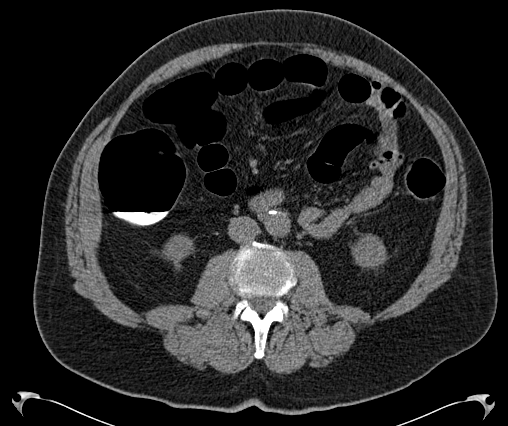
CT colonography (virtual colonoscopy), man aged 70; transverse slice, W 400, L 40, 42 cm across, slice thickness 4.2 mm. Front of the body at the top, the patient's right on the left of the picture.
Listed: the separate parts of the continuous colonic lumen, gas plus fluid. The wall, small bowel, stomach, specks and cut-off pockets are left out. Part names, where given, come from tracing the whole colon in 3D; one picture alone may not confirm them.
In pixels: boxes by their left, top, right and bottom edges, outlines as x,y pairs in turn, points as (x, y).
The fluid lies against the posterior wall of the bowel, so the patient is supine (face up).
Level: about 4 cm above the iliac crests. Colon lumen: 3 pieces.
Upper cecum or lowest ascending colon, on the patient's right, at (l=99, t=130, r=184, b=225): 5.5 cm wide, 10% of it is fluid, tagged (400 HU), up to 14 mm deep, fluid at (l=114, t=209, r=167, b=225). Transverse colon near the right colic (hepatic) flexure, on the patient's right, at outline (195,75,207,76,215,92,202,112,214,114,223,125,217,139,202,144,195,140,190,145,182,131,185,119,152,119,146,113,145,104,169,85): 3.3 cm wide, filled with gas. Descending colon, on the patient's left, at (l=408, t=160, r=444, b=196): 2.4 cm wide, no fluid.
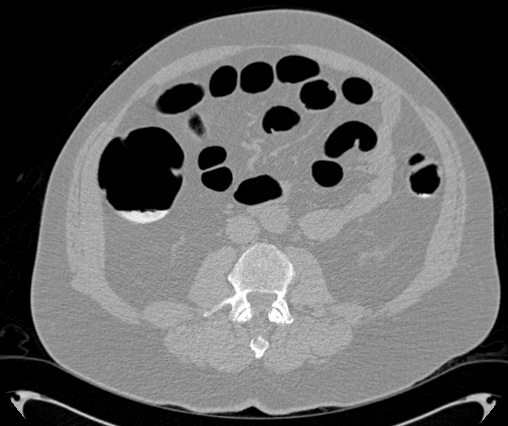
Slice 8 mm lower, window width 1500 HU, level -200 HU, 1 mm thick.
The open lumen of the colon shows in 4 places.
Upper cecum or lowest ascending colon, on the patient's right, at (l=98, t=127, r=183, b=223): 5.6 cm wide, fluid fills about 10%, contrast-tagged, about 380 HU, up to 12 mm deep, fluid at (l=117, t=209, r=167, b=223). Transverse colon, on the patient's right, at (l=158, t=84, r=202, b=113): 2.1 cm wide, filled with gas. Descending colon, on the patient's left, at (l=410, t=154, r=423, b=164): 0.6 cm wide, gas only. Descending colon, on the patient's left, at (l=410, t=165, r=439, b=192): 1.9 cm wide, gas-filled; some tagged residue lies along the wall.
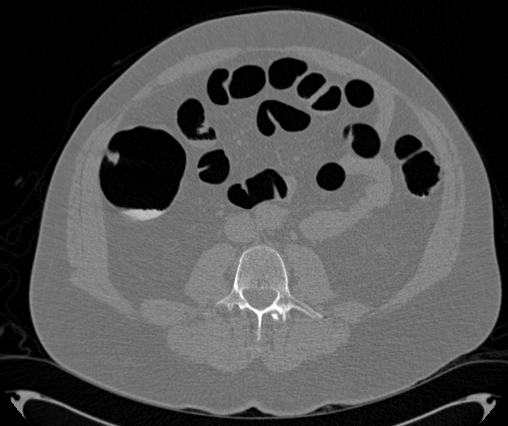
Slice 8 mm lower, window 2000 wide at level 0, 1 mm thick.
The open lumen of the colon shows in 3 places.
Cecum near the ascending colon, on the patient's right, at (l=100, t=127, r=185, b=218): 5.3 cm wide, about 5% fluid, tagged bright, near 420 HU, up to 10 mm deep, fluid at (l=122, t=207, r=164, b=218). Descending colon, on the patient's left, at (l=395, t=135, r=420, b=158): 1.5 cm wide, gas-filled, no fluid. Descending colon, on the patient's left, at (l=403, t=151, r=438, b=195): 2.6 cm wide, no fluid.